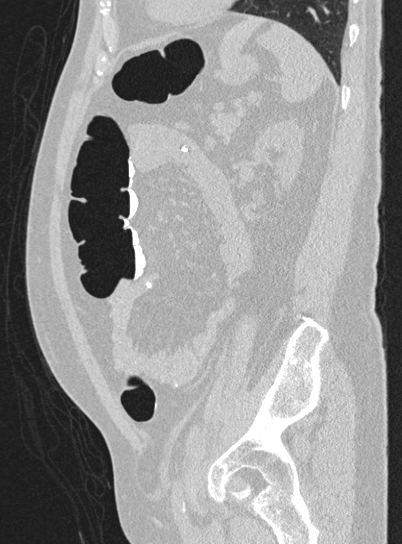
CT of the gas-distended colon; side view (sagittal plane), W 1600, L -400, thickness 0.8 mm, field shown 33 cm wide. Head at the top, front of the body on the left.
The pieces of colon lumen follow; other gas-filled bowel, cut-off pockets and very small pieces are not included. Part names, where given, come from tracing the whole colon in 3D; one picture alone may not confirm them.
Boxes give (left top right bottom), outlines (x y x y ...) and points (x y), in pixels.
Position: supine (lying on the back), as the fluid layers on the posterior side.
The plane lies 7 cm left of the midline. The open lumen of the colon shows in 3 places.
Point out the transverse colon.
(69 116 145 297), 4.8 cm wide, 10% of it is fluid, tagged (1030 HU), fluid at (127 160 133 179), (119 182 137 227) and (130 229 145 278); left colic (splenic) flexure running into the transverse colon, outline (180 39 195 42 203 59 203 65 182 91 176 94 168 92 166 98 157 103 128 100 116 93 112 82 125 62 155 50 164 59 165 47), 3.9 cm wide, filled with gas.
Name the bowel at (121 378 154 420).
Sigmoid colon, 2.5 cm wide, gas-filled, no fluid.